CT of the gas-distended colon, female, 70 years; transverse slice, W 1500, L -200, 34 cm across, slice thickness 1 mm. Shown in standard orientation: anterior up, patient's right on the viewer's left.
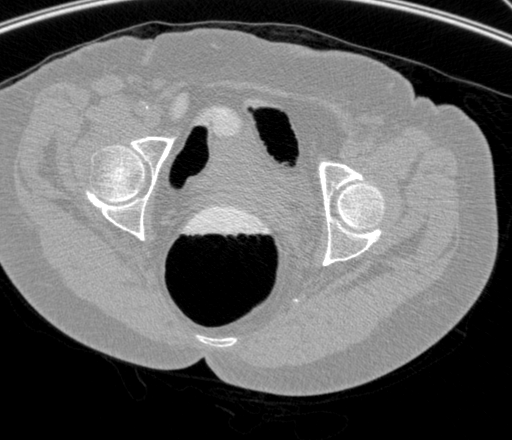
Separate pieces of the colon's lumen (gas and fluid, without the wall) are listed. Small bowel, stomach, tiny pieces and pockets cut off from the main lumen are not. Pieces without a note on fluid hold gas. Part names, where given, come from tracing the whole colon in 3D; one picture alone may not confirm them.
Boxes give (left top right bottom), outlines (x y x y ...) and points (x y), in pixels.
Position: prone (lying on the front), as the fluid layers on the front side.
The slice lies about 12 cm below the iliac crests. Colon lumen: one piece.
1. Rectum: (166 202 276 325); 7.0 cm wide; 20% of it is fluid, tagged (290 HU), up to 24 mm deep, fluid at (179 202 273 237).